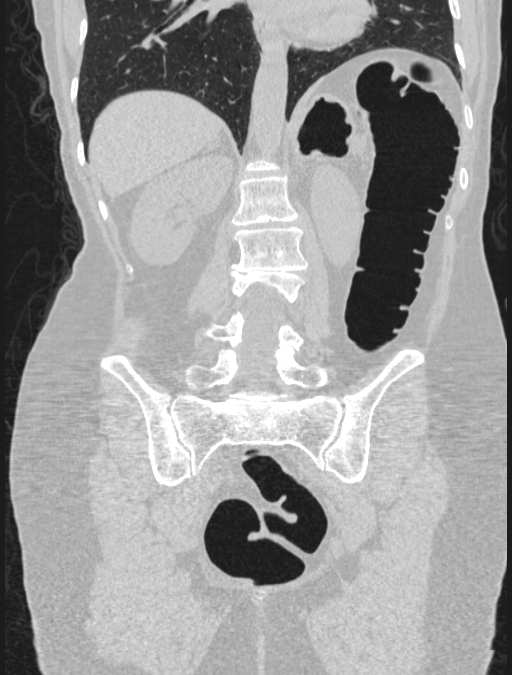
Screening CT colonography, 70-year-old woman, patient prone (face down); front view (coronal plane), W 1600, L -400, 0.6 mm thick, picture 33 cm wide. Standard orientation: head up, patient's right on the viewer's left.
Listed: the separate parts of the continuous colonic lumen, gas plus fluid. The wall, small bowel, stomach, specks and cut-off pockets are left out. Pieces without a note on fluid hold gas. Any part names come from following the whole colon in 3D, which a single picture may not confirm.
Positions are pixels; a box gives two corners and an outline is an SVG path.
4 separate pieces of colon lumen.
1. Colonic loop, near the midline: outline M230 499L249 504L256 514L259 527L247 534V541L268 539L280 545L302 562L303 569L298 576L284 582L258 584L251 577L232 576L212 561L205 542L207 524L219 504Z; 2.7 cm wide.
2. Colonic loop, near the midline: outline M257 456L270 457L282 472L306 489L319 504L326 527L314 551H304L281 533L269 530L265 514L277 516L288 524L296 523L298 516L282 506L287 498L285 493L277 500H267L244 469L243 463Z; 2.0 cm wide.
3. Colonic loop, on the patient's left: outline M378 62L392 67L391 82L407 78L400 97L411 83L434 93L456 127L458 145L452 147L457 153L450 186L439 196L442 206L427 209L435 217L431 229L422 230L426 247L412 249L422 255V266L413 269L419 278L413 299L398 306L407 311L404 322L391 330V339L365 349L350 338L345 314L354 275L365 269L357 263L376 157L370 112L360 104L357 82Z; 5.2 cm wide.
4. Colonic loop, on the patient's left: x1=412 y1=65 x2=427 y2=80; 0.9 cm wide.